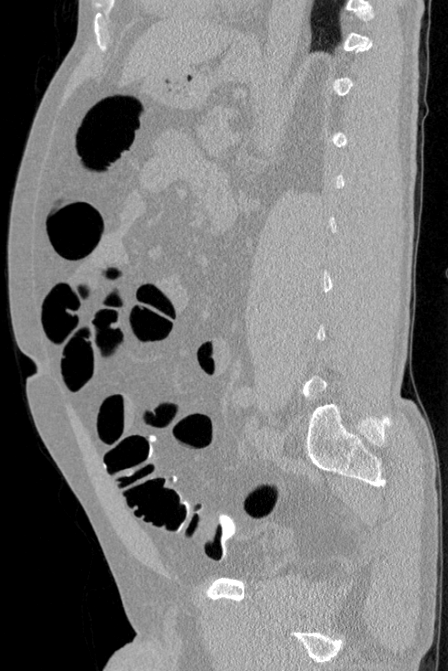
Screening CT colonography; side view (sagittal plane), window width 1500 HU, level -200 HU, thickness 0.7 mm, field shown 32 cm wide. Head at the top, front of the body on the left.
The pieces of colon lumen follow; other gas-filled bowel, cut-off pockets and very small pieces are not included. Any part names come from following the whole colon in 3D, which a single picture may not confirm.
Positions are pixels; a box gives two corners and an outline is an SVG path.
The fluid lies against the back wall of the bowel, so the patient is supine.
The plane lies 3 cm left of the midline. 8 separate pieces of colon lumen.
Transverse colon at x1=47 y1=203 x2=102 y2=259: 3.6 cm wide, gas only. Transverse colon at x1=77 y1=96 x2=141 y2=169: 3.7 cm wide, filled with gas. Sigmoid colon at outline M131 436L143 437L148 445L152 446V455L139 461L137 464L109 472L108 466L104 460L105 455L118 446L121 441Z: 2.0 cm wide, 5% of it is fluid, tagged bright, near 520 HU, up to 4 mm deep, fluid at x1=147 y1=447 x2=152 y2=457. Sigmoid colon at x1=119 y1=465 x2=152 y2=486: 0.5 cm wide, gas only. Sigmoid colon at outline M155 479H163L162 487L174 491L178 498V504L184 507V518L175 529H168L165 523L157 525L152 521H146L143 513L136 515L135 511L139 508L138 505L129 506L127 497L124 495L126 491Z: 2.6 cm wide, gas, with bright residue at its wall. Sigmoid colon at x1=187 y1=514 x2=197 y2=534: 0.4 cm wide, gas-filled, no fluid. Sigmoid colon at outline M221 516H227L232 521L234 524V532L225 541V556H221L218 559L216 556L214 559L212 556L208 555L205 547L209 544L211 546L214 542L220 525Z: 1.1 cm wide, about 60% fluid, contrast-tagged, about 680 HU, up to 12 mm deep, fluid at x1=219 y1=516 x2=234 y2=556. Sigmoid colon at x1=245 y1=487 x2=275 y2=517: 1.7 cm wide, gas only.